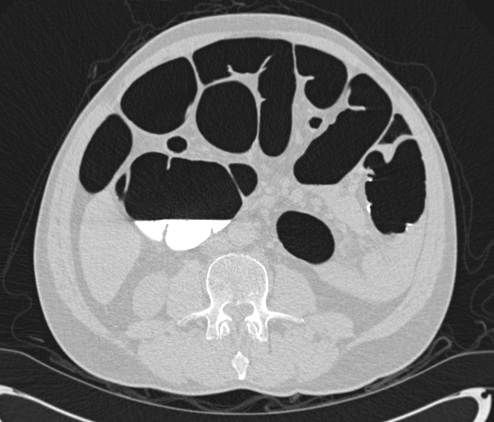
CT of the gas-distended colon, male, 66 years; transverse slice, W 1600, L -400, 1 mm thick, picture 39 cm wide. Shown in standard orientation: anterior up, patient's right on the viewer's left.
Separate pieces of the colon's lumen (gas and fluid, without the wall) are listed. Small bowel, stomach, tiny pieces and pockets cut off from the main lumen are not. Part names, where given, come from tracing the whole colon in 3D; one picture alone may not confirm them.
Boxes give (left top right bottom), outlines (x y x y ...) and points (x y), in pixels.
The fluid lies against the posterior wall of the bowel, so the patient is supine.
The slice lies about 4 cm above the top of the iliac crests. Colon lumen: 7 pieces.
1. Colonic loop, on the patient's right: outline (111 115 117 115 129 129 131 145 108 182 101 189 91 192 80 180 80 167 93 135); 3.0 cm wide; no fluid.
2. Colonic loop, on the patient's right: (116 152 241 250); 6.2 cm wide; fluid fills about 25%, tagged bright, near 820 HU, up to 26 mm deep, fluid at (134 218 230 250).
3. Colonic loop, on the patient's right: (121 57 196 133); 4.7 cm wide; filled with gas.
4. Colonic loop, near the midline: (196 81 256 152); 4.7 cm wide; gas-filled, no fluid.
5. Colonic loop, near the midline: outline (230 164 246 165 254 171 256 175 256 183 253 189 248 194 245 195 239 187 229 166); 1.6 cm wide; gas-filled, no fluid.
6. Colonic loop, on the patient's left: (277 211 333 263); 3.3 cm wide; filled with gas.
7. Colonic loop, on the patient's left: (364 140 425 233); 4.2 cm wide; gas-filled; some tagged residue lies along the wall.